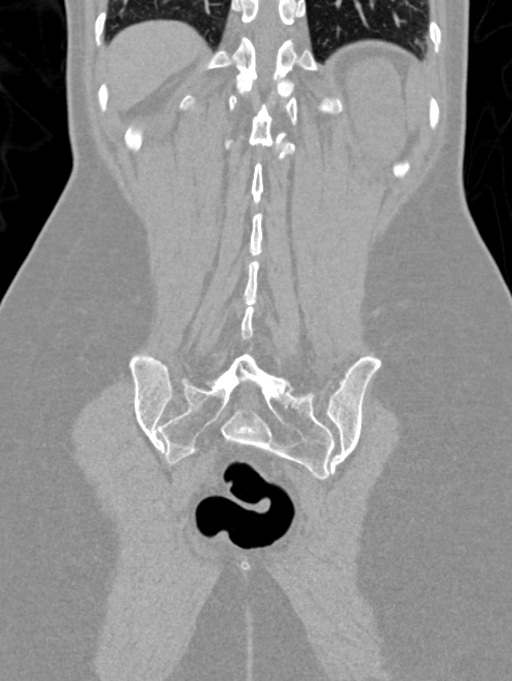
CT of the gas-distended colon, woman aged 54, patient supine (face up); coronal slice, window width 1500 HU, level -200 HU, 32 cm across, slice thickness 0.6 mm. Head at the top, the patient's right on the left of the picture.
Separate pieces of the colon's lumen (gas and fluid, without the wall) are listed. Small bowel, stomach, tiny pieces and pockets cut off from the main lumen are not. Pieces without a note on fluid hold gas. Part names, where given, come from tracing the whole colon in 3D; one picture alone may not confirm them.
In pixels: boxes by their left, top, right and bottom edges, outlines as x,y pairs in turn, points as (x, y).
The open lumen of the colon shows in one place.
1. Loop of colon, near the midline: outline (235,463,246,464,267,484,281,489,291,502,293,514,288,527,270,544,244,548,234,543,224,528,213,535,205,535,198,527,197,508,210,497,228,499,257,514,265,514,270,509,272,503,268,496,249,502,234,495,233,481,225,479,225,472); 2.2 cm wide.